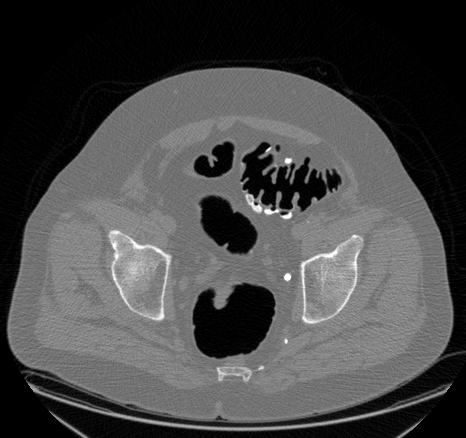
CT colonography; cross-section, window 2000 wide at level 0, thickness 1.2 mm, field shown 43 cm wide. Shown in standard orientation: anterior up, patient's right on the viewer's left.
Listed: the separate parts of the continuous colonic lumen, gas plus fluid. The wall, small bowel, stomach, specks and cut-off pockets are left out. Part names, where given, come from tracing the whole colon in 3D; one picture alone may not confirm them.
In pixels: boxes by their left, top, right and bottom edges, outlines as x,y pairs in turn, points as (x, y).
The fluid lies against the posterior wall of the bowel, so the patient is supine (lying on the back).
Height: about 13 cm below the top of the iliac crests. The open lumen of the colon shows in 4 places.
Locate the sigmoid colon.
Sigmoid colon near the rectum, near the midline, outline (211,196,224,200,228,203,232,213,239,213,253,227,256,233,255,240,247,251,231,251,227,248,229,245,227,241,222,245,219,244,204,229,201,203), 2.9 cm wide, filled with gas; on the patient's left, outline (262,143,269,145,256,157,271,156,261,174,265,176,274,168,269,175,273,185,280,167,286,167,287,179,293,164,288,179,291,185,308,158,303,182,308,183,314,169,317,179,320,173,325,193,318,199,312,196,302,210,300,193,294,191,289,218,281,213,286,214,287,208,270,214,273,207,280,208,280,190,275,192,274,205,266,205,266,213,255,211,246,198,249,189,243,188,249,177,241,180,247,167,243,159), 2.4 cm wide, 10% of it is fluid, tagged (640 HU), up to 19 mm deep, fluid at (l=246, t=193, r=266, b=213), (l=270, t=209, r=281, b=214) and (l=282, t=209, r=291, b=218); on the patient's left, (l=327, t=171, r=340, b=191), 0.9 cm wide, gas only.
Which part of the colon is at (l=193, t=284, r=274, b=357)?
Rectum, 4.5 cm wide, no fluid.
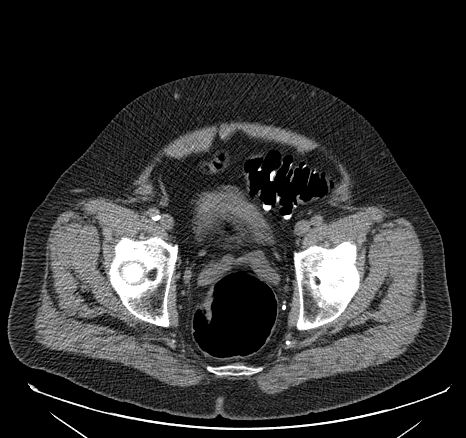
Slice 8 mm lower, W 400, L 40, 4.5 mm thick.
2 separate pieces of colon lumen.
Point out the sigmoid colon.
On the patient's left, outline (271,152,277,153,278,158,268,171,270,182,275,181,289,157,284,174,287,178,291,171,289,184,294,180,296,169,300,172,306,169,305,190,313,176,320,184,323,180,326,191,321,195,320,190,317,194,314,191,307,199,304,194,301,197,300,192,296,193,286,216,279,192,274,192,273,202,267,197,261,198,262,188,252,185,252,167,246,169,247,164,254,161,258,163,252,171,263,171), 1.4 cm wide, gas-filled; some tagged residue lies along the wall.
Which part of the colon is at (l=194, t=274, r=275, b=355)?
Rectum, 5.6 cm wide, no fluid.
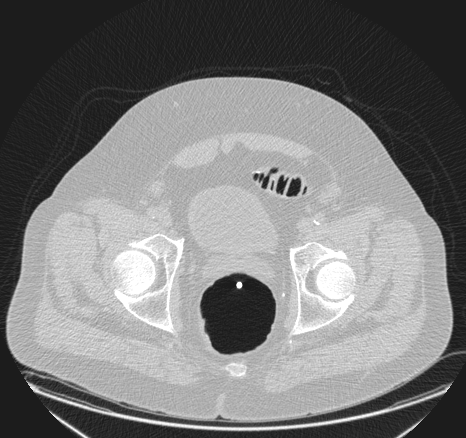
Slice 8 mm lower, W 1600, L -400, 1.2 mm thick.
The open lumen of the colon shows in 3 places.
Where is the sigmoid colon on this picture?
On the patient's left, (l=277, t=176, r=287, b=193), 0.6 cm wide, gas only; on the patient's left, (l=287, t=179, r=300, b=195), 0.9 cm wide, no fluid.
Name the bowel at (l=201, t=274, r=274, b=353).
Rectum, 6.4 cm wide, gas, with bright residue at its wall.